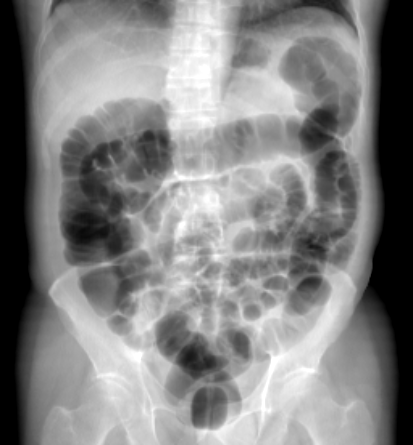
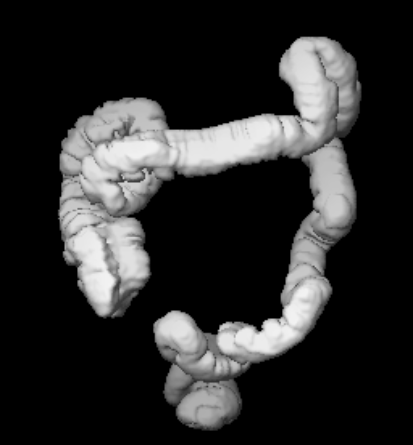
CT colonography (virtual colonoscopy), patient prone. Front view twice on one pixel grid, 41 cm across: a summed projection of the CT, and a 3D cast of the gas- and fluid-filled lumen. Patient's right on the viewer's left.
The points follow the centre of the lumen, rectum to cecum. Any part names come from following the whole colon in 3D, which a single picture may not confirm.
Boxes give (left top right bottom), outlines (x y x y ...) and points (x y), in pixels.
Rectum: (197 421) to (201 391) to (202 363) to (215 351).
Upper rectum or lowest sigmoid colon: (215 351) to (194 344) to (171 331).
Sigmoid colon: (171 331) to (195 337) to (206 365) to (240 364) to (238 339) to (235 346) to (272 339) to (297 313) to (314 291).
Sigmoid-descending junction: (314 291) to (297 296) to (306 270) to (307 255).
Descending colon: (307 255) to (322 227) to (338 220) to (335 186) to (325 155) to (325 126) to (342 110) to (337 74).
Left colic (splenic) flexure: (337 74) to (311 49) to (303 79).
Transverse colon: (303 79) to (317 114) to (298 139) to (262 140) to (223 150) to (185 155) to (146 155) to (109 166) to (112 199) to (132 191) to (150 161) to (152 151).
Right colic (hepatic) flexure: (152 151) to (136 119) to (112 132).
Ascending colon: (112 132) to (79 154) to (87 190) to (87 223) to (89 225).
Upper cecum or lowest ascending colon: (89 225) to (99 246).
Cecum: (99 246) to (106 278) to (108 284).
The colon measures 166 cm along its middle. Gas 1,980 mL, fluid 80 mL. Most fluid lies in the cecum (30 mL). Widest in the cecum, 4.2 cm. The splenic flexure is 20 cm and the hepatic flexure 13 cm above the iliac crests.